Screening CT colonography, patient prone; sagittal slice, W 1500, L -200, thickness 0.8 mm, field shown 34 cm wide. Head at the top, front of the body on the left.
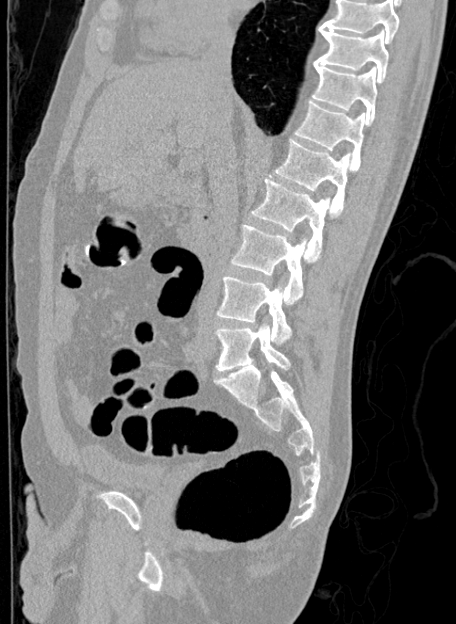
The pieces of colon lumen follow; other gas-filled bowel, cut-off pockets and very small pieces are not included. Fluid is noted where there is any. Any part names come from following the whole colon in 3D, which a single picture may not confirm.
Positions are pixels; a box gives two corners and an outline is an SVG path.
The plane lies 2 cm right of the midline. The open lumen of the colon shows in 6 places.
Transverse colon at outline M105 218H107L105 219L107 224L128 230L136 237L139 244V249L133 257L130 255L128 246L123 244L116 254L118 256L116 259L120 264L115 266L97 265L85 252V246L89 242L94 244L96 251L99 250L100 242L97 236V229Z: 1.8 cm wide, about 5% fluid, contrast-tagged, about 410 HU, up to 8 mm deep, fluid at x1=85 y1=242 x2=94 y2=255. Cecum at x1=114 y1=379 x2=132 y2=394: 0.9 cm wide. Sigmoid colon at x1=122 y1=416 x2=147 y2=450: 1.8 cm wide. Cecum at x1=128 y1=389 x2=150 y2=406: 1.0 cm wide. Sigmoid colon near the rectum at x1=152 y1=407 x2=236 y2=456: 2.8 cm wide. Rectum at x1=176 y1=451 x2=290 y2=541: 5.9 cm wide.